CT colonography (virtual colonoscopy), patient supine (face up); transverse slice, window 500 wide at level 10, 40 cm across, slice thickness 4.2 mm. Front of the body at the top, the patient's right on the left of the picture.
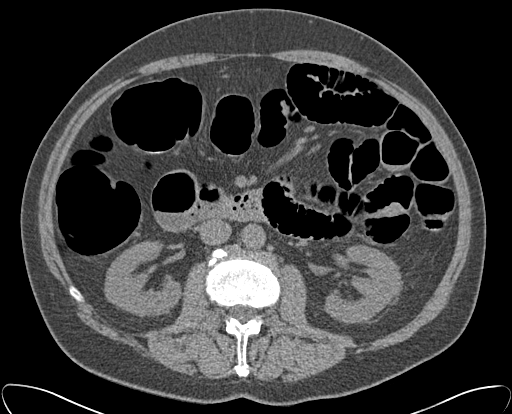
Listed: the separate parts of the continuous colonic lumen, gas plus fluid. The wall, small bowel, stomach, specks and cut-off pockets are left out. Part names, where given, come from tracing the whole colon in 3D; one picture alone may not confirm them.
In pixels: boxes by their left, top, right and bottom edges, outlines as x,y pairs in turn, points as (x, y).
Height: about 7 cm above the top of the iliac crests. The open lumen of the colon shows in 5 places.
1. Ascending colon, on the patient's right: (l=57, t=168, r=139, b=253); 4.6 cm wide; gas-filled, no fluid.
2. Cecum-ascending junction, on the patient's right: (l=75, t=153, r=99, b=162); 0.7 cm wide; gas only.
3. Transverse colon, on the patient's right: (l=112, t=79, r=200, b=150); 4.7 cm wide; no fluid.
4. Transverse colon, near the midline: (l=211, t=96, r=252, b=153); 2.8 cm wide; gas-filled, no fluid.
5. Descending colon, on the patient's left: (l=417, t=185, r=450, b=212); 1.9 cm wide; gas only.